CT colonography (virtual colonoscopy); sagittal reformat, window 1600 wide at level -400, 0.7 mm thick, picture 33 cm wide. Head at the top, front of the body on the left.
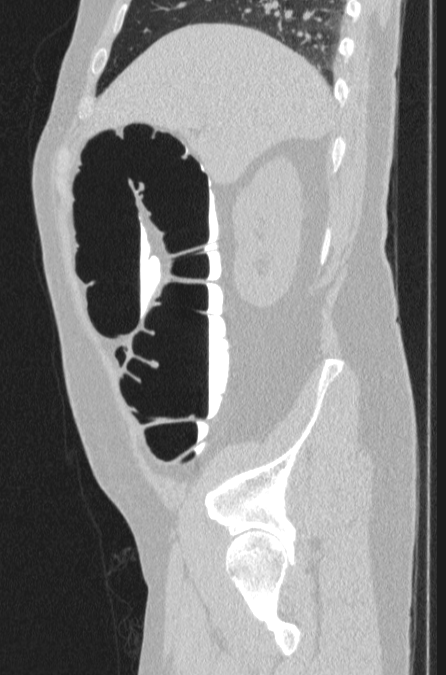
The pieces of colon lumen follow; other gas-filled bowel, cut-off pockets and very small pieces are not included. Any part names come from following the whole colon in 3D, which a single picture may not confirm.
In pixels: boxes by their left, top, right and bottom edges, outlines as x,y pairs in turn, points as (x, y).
The fluid lies against the posterior wall of the bowel, so the patient is supine (face up).
The plane lies 9 cm right of the midline. Colon lumen: 3 pieces.
1. Stretch from the transverse colon to the ascending colon: outline (134,124,150,127,151,139,157,132,168,133,183,146,180,158,191,156,210,181,218,224,212,251,219,253,221,271,215,279,172,272,175,258,205,255,207,244,170,252,164,241,165,231,153,222,152,212,144,204,145,184,138,181,136,188,128,177,148,254,158,261,159,280,132,330,111,337,99,332,90,318,87,292,96,281,85,282,77,274,80,244,76,237,73,187,87,143,108,130,123,140,124,129); 5.1 cm wide; fluid fills about 10%, tagged (1110 HU), up to 16 mm deep, fluid at (l=205, t=184, r=221, b=279) and (l=138, t=225, r=159, b=313).
2. Ascending colon: (l=120, t=283, r=229, b=422); 5.3 cm wide; 20% of it is fluid, contrast-tagged, about 1130 HU, up to 19 mm deep, fluid at (l=204, t=283, r=229, b=418).
3. Cecum near the ascending colon: (l=145, t=422, r=207, b=460); 2.6 cm wide; 15% of it is fluid, contrast-tagged, about 940 HU, up to 10 mm deep, fluid at (l=194, t=422, r=207, b=447).